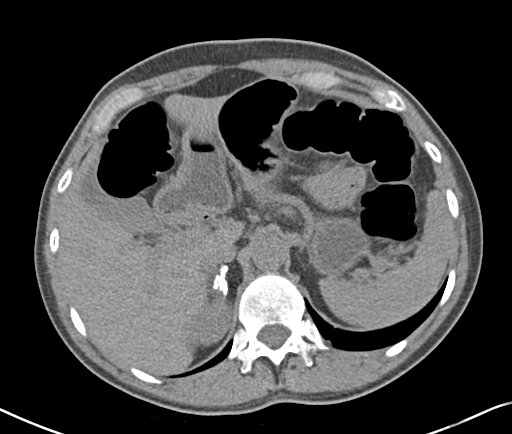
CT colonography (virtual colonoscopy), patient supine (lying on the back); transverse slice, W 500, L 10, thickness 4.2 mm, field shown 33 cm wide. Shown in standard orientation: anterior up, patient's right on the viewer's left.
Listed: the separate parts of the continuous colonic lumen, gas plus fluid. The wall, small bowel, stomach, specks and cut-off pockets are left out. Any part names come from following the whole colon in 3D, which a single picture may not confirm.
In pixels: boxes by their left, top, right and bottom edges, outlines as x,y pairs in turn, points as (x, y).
The slice lies about 14 cm above the top of the iliac crests. Colon lumen: 3 pieces.
1. Colonic loop, on the patient's right: (l=99, t=105, r=172, b=196); 3.3 cm wide; no fluid.
2. Colonic loop, on the patient's left: outline (327,103,336,109,343,104,353,106,358,110,356,120,360,123,368,110,397,116,411,146,407,174,380,180,374,171,377,157,360,161,349,149,322,150,309,142,301,148,289,146,284,137,286,120,296,114,309,114); 2.9 cm wide; gas-filled, no fluid.
3. Colonic loop, on the patient's left: (l=362, t=186, r=413, b=237); 2.4 cm wide; gas only.